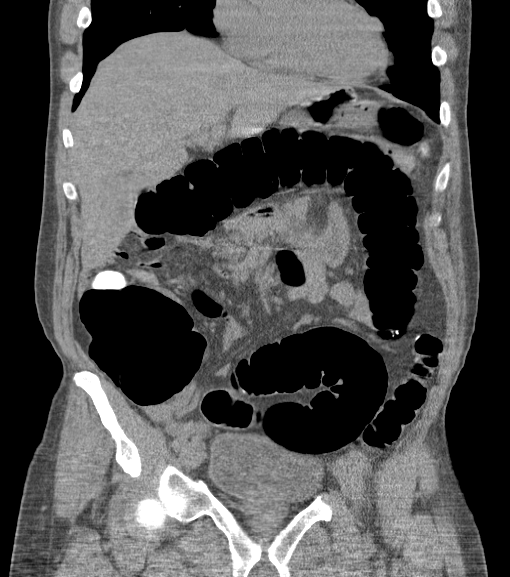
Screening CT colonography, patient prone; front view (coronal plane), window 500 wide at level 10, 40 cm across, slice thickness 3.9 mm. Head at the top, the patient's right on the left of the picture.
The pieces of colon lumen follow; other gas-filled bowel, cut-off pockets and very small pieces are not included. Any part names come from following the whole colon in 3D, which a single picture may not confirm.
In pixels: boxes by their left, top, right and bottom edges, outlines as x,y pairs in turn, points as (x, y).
The open lumen of the colon shows in 9 places.
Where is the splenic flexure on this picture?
On the patient's left, outline (398,110,405,114,406,117,416,122,419,126,421,131,420,134,414,139,403,140,390,136,388,129,384,124,387,121,389,114,392,112,398,112), 1.9 cm wide, almost all gas.
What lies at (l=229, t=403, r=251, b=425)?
Sigmoid colon, 1.5 cm wide, no fluid.
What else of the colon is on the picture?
Cecum, on the patient's right, (l=80, t=286, r=204, b=404), 6.6 cm wide, no fluid.
Cecum near the ascending colon, on the patient's right, (l=95, t=272, r=123, b=288), 1.2 cm wide, fluid-filled, almost no gas, contrast-tagged, about 1050 HU.
Transverse colon, across the midline, outline (285,130,297,141,310,133,368,145,406,179,404,197,412,198,414,221,399,227,415,231,416,241,407,245,419,246,422,261,418,268,407,266,415,283,404,324,375,324,379,313,372,310,365,280,377,248,365,245,369,232,359,224,368,210,354,206,353,198,363,192,351,194,345,186,356,163,336,181,329,179,326,164,318,180,304,179,304,164,292,182,283,182,278,171,276,185,269,178,272,191,266,196,248,187,252,199,246,204,236,205,230,193,230,212,221,218,210,212,214,225,205,222,200,235,141,227,139,200,159,196,159,184,180,176,194,192,188,166,209,161,218,169,214,159,220,152,237,145,243,157,242,143,250,138,266,155,265,134,281,137), 3.5 cm wide, gas-filled, no fluid.
Sigmoid colon, on the patient's right, (l=202, t=391, r=228, b=421), 1.8 cm wide, gas only.
Sigmoid colon, on the patient's left, outline (324,328,359,338,379,356,386,375,384,394,354,438,325,451,298,450,269,433,268,414,275,407,291,404,312,411,312,402,322,393,337,401,341,394,332,387,342,386,344,376,324,383,326,371,322,368,314,386,303,382,293,390,276,388,256,393,242,386,237,369,243,361,249,369,252,357,263,347,279,346,288,337), 3.7 cm wide, gas only.
Sigmoid colon, on the patient's left, outline (410,382,416,382,424,389,424,398,419,406,412,409,413,416,410,420,398,422,399,431,392,440,387,442,381,440,378,445,365,441,364,434,369,426,372,433,376,437,379,436,379,428,375,420,385,410,388,403,395,402,398,399,397,389), 1.9 cm wide, no fluid.
Sigmoid colon, on the patient's left, (l=416, t=336, r=440, b=353), 1.3 cm wide, gas-filled, no fluid.